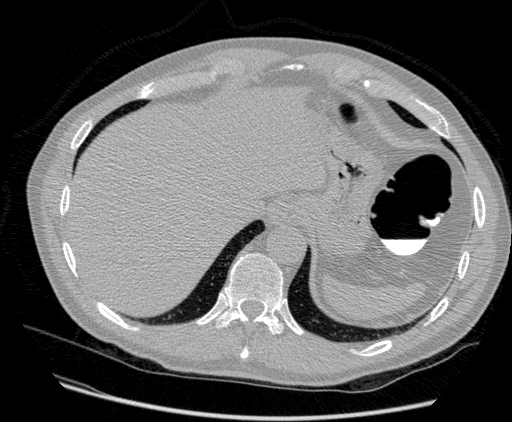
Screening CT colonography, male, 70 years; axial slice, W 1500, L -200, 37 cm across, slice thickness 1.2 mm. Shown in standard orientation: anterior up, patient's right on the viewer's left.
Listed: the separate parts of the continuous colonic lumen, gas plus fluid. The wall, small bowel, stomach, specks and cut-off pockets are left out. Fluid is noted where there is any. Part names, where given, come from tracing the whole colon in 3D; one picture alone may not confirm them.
Positions are pixels; a box gives two corners and an outline is an SVG path.
Position: supine, as the fluid layers on the posterior side.
Level: about 18 cm above the iliac crests. 2 separate pieces of colon lumen.
Transverse colon, on the patient's left, at x1=342 y1=104 x2=352 y2=117: 0.6 cm wide. Splenic flexure, on the patient's left, at outline M425 155L439 157L449 168V204L435 224L418 214V224L429 233L416 251L398 254L387 247L372 225L370 219L377 216L372 207L381 191H395L387 184L396 180L394 175L404 165Z: 4.0 cm wide, about 15% fluid, contrast-tagged, about 1170 HU, up to 14 mm deep, fluid at x1=427 y1=211 x2=442 y2=224 and x1=382 y1=237 x2=425 y2=255.